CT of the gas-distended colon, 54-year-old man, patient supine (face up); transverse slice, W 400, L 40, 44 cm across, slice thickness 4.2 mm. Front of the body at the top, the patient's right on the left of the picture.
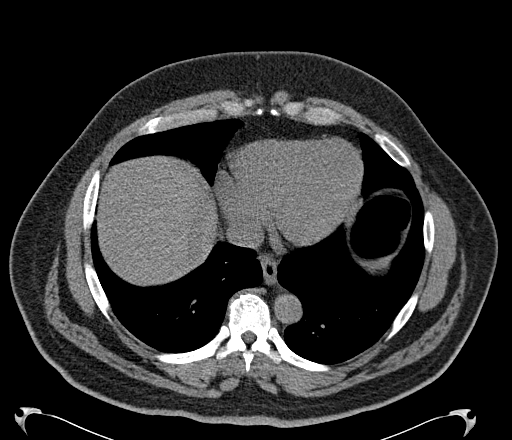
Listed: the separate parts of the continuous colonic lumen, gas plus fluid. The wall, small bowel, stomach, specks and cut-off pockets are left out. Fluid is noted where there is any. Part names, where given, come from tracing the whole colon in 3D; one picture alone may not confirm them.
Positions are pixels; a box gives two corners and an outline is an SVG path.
The slice lies about 22 cm above the iliac crests. Colon lumen: one piece.
1. Splenic flexure, on the patient's left: x1=353 y1=197 x2=407 y2=255; 3.3 cm wide.